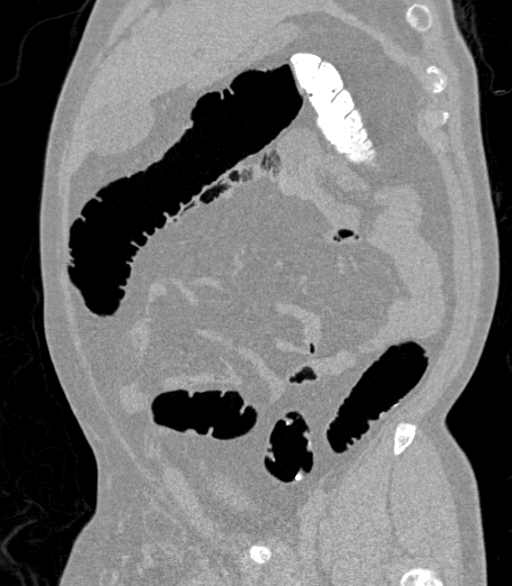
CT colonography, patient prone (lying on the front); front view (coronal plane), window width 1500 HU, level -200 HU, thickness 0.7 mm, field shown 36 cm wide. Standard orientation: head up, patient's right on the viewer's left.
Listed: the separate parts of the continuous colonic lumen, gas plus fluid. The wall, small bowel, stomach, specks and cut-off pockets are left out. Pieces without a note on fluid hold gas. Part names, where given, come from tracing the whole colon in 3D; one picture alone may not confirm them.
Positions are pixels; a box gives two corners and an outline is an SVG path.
Colon lumen: 5 pieces.
1. Colon, on the patient's right: outline M283 65L301 98L296 115L258 151L180 201L174 215L164 210L161 227L141 232L144 244L130 240L137 249L124 262L129 274L117 286L123 291L117 307L109 314L91 310L69 273L75 266L70 230L76 220H86L85 205L101 202L97 193L104 187L161 161L193 127L192 111L204 95L218 92L223 100L224 90L235 93L230 86L238 75Z; 4.5 cm wide.
2. Colon, on the patient's right: x1=152 y1=391 x2=255 y2=438; 2.6 cm wide.
3. Colon, near the midline: outline M291 412L297 414L296 420L300 416L306 425L307 428L301 435L306 440V451L311 452L312 463L308 472L300 466L290 481H283L270 472L265 459L275 462L273 445L270 441L271 434L278 421H284L286 425L293 423L294 419L287 415Z; 2.4 cm wide; gas-filled; some tagged residue lies along the wall.
4. Colon, on the patient's left: outline M296 54L315 55L334 68L341 81L340 87L349 94L352 108L358 113L372 152L369 158L353 160L348 153L338 151L325 136L309 93L301 87L293 71L291 63Z; 2.8 cm wide; filled with fluid, tagged (920 HU).
5. Colon, on the patient's left: outline M409 342L420 347L426 358L418 381L388 409L379 412L377 418L367 419V429L358 438L351 436V444L346 441L345 448L336 451L330 444L328 430L344 401L364 373L390 347Z; 3.1 cm wide.